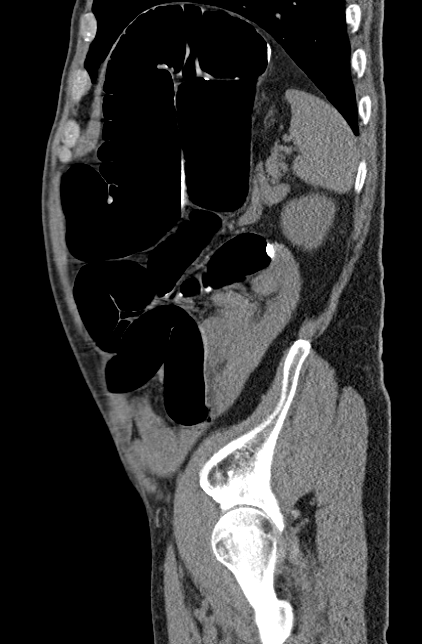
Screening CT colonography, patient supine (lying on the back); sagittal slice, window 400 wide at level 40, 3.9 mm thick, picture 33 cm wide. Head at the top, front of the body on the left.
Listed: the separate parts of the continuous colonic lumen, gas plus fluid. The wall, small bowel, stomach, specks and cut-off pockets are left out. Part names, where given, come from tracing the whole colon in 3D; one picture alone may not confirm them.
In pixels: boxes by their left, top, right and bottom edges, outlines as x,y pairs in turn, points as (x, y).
The plane lies 10 cm left of the midline. Colon lumen: 6 pieces.
Colon at outline (167,6,178,6,181,11,183,57,178,68,165,60,157,61,154,67,168,73,171,81,183,204,173,221,144,248,122,256,80,258,68,242,63,182,73,166,86,166,105,184,104,203,109,207,114,202,110,189,119,188,120,184,108,181,101,166,115,161,99,156,102,145,112,140,104,138,105,124,114,120,104,113,104,98,115,95,104,88,109,62,122,36,141,15): 5.2 cm wide, under 5% fluid, tagged (320 HU), up to 3 mm deep, fluid at (l=180, t=176, r=183, b=205). Colon at outline (197,212,213,215,217,219,217,224,212,229,205,230,206,240,180,272,171,288,161,294,149,269,151,254,173,235,179,237,180,230,186,223,196,225,193,215): 2.6 cm wide, gas only. Colon at (l=178, t=79, r=252, b=210): 5.5 cm wide, gas only. Colon at (l=182, t=283, r=195, b=292): 0.6 cm wide, gas only. Colon at (l=183, t=6, r=266, b=77): 4.5 cm wide, gas, with bright residue at its wall. Colon at outline (245,234,255,235,272,247,272,255,268,257,268,262,251,272,245,272,239,279,213,285,208,270,211,259,224,245): 2.9 cm wide, fluid fills about 5%, tagged (1290 HU), up to 6 mm deep, fluid at (l=265, t=245, r=272, b=255).